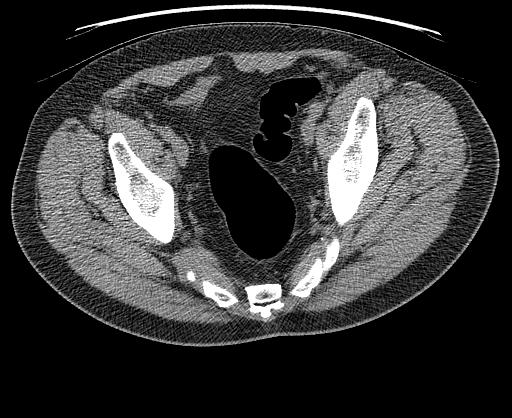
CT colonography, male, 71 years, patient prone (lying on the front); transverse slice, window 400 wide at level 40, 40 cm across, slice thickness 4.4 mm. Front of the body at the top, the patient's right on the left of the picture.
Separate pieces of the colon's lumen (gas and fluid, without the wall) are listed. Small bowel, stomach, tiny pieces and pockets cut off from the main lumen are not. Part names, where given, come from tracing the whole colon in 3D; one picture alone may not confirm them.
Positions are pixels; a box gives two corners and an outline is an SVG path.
Level: about 11 cm below the iliac crests. The open lumen of the colon shows in 2 places.
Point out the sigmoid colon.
Sigmoid colon near the rectum, near the midline, x1=211 y1=148 x2=293 y2=255, 5.1 cm wide, gas only; near the midline, outline M290 80H309L311 83L314 80L318 87L301 103L297 100L293 102L294 114L287 112L281 114L289 125L285 130L277 132L290 139V147L282 158L273 160L261 155L254 142L257 135L262 143L271 138L263 128L266 119L261 114L262 99L274 84Z, 2.1 cm wide, gas only.